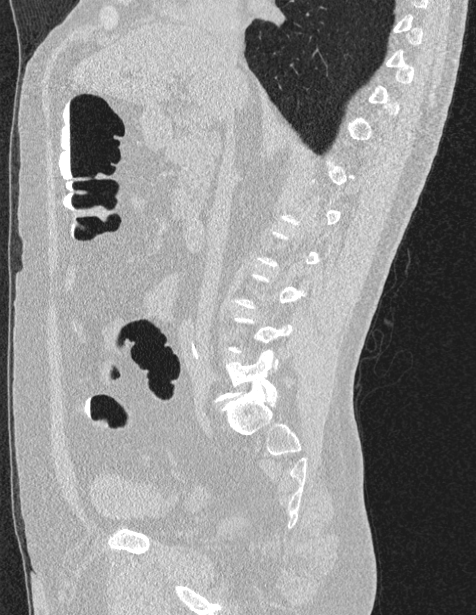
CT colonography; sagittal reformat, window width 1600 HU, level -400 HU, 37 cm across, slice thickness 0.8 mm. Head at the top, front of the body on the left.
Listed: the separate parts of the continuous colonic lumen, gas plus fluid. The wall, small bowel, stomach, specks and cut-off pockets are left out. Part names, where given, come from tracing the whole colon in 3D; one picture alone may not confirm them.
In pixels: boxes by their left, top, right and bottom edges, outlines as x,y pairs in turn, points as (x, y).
The fluid lies against the front wall of the bowel, so the patient is prone (lying on the front).
The plane lies 3 cm right of the midline. The open lumen of the colon shows in 4 places.
Transverse colon at (l=59, t=94, r=123, b=210): 4.0 cm wide, 15% of it is fluid, contrast-tagged, about 980 HU, up to 13 mm deep, fluid at (l=59, t=103, r=74, b=189) and (l=63, t=193, r=76, b=210). Transverse colon at outline (111,215,117,215,120,220,117,228,113,230,104,230,98,233,96,232,92,237,85,239,78,238,71,233,72,226,83,231,86,227,77,220,73,222,71,220,72,216,75,218,96,217,104,223): 1.2 cm wide, almost all gas. Sigmoid colon at (l=85, t=395, r=126, b=427): 1.8 cm wide, 10% of it is fluid, contrast-tagged, about 850 HU, up to 5 mm deep, fluid at (l=85, t=400, r=91, b=418). Sigmoid colon at outline (139,320,146,320,156,327,165,337,163,346,168,347,177,358,179,371,177,377,169,381,173,386,168,398,158,396,150,388,149,370,133,359,131,350,136,343,126,337,122,344,120,342,119,344,122,328): 2.5 cm wide, gas only.